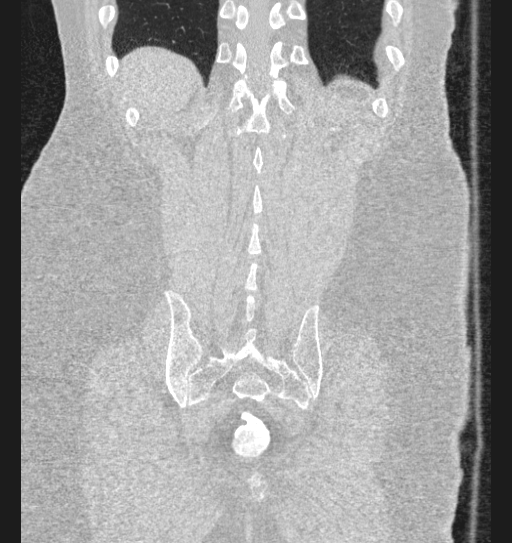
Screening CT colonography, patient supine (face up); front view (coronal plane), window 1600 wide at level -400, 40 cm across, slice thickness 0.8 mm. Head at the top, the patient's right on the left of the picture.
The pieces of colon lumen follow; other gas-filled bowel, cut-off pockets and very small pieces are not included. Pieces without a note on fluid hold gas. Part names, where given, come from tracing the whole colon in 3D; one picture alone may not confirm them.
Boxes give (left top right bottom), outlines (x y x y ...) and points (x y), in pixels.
Colon lumen: one piece.
Rectum, near the midline, at (232 413 269 455): 2.5 cm wide, fluid-filled, almost no gas, tagged (520 HU).